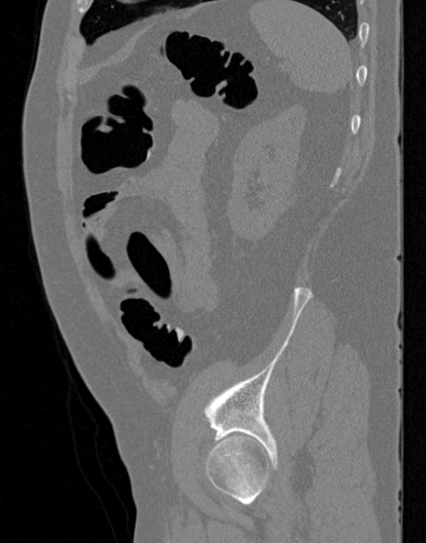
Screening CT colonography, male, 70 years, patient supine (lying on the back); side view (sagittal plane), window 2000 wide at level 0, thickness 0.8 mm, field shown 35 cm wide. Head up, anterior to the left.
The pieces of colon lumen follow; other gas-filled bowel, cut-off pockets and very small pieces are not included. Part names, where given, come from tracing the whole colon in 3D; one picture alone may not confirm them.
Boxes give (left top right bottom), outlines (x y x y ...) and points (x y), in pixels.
The plane lies 9 cm left of the midline. Colon lumen: 3 pieces.
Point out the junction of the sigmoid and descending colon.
Outline (127 299 146 301 159 316 151 325 158 330 165 325 168 333 174 330 179 344 188 336 190 349 179 365 171 366 158 360 145 348 143 341 129 332 122 321 124 311 121 309 122 301), 2.5 cm wide, gas, with bright residue at its wall.
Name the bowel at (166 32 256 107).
Descending colon running into the splenic flexure, 3.3 cm wide, gas only.
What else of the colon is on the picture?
Transverse colon near the splenic flexure, outline (126 87 136 89 143 98 141 108 151 121 151 129 142 127 141 131 150 136 151 145 146 149 144 160 135 166 119 165 94 173 82 158 82 128 96 117 100 118 100 122 94 129 105 134 113 129 107 124 108 119 125 123 121 115 110 111 109 99 114 96 129 98 124 93), 3.4 cm wide, gas only.